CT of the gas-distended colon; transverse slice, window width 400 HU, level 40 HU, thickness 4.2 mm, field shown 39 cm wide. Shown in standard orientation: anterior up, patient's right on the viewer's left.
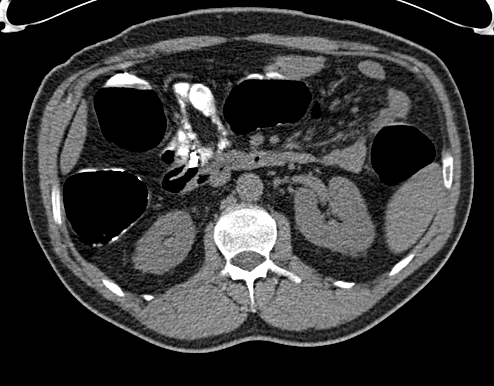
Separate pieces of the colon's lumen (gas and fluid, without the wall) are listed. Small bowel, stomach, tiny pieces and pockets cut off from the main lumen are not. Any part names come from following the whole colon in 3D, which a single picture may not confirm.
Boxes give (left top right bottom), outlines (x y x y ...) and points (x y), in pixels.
The fluid lies against the front wall of the bowel, so the patient is prone (face down).
Height: about 11 cm above the top of the iliac crests. 4 separate pieces of colon lumen.
Ascending colon near the right colic (hepatic) flexure, on the patient's right, at (64 172 146 234): 4.7 cm wide, gas, with bright residue at its wall. Transverse colon, on the patient's right, at (95 74 164 149): 4.5 cm wide, fluid fills about 15%, contrast-tagged, about 440 HU, up to 14 mm deep, fluid at (104 74 149 91). Transverse colon, near the midline, at (225 74 308 132): 4.0 cm wide, 10% of it is fluid, about 140 HU, up to 6 mm deep, fluid at (247 74 294 81). Descending colon, on the patient's left, at (372 127 433 178): 3.8 cm wide, filled with gas.